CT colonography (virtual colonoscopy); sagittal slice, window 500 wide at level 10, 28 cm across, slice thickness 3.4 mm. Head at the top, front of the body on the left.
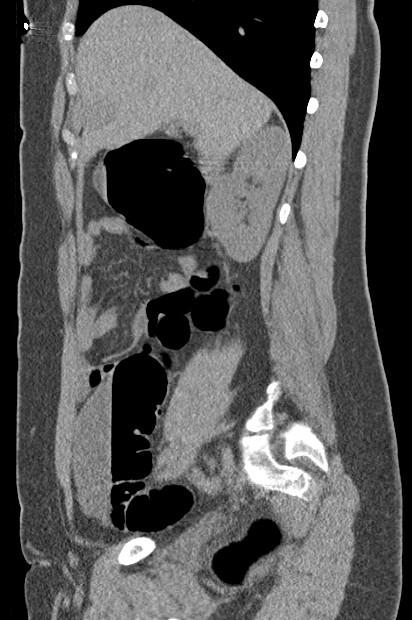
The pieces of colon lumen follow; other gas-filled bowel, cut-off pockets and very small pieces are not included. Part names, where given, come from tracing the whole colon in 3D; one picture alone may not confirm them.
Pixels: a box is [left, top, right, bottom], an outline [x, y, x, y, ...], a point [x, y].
The fluid lies against the anterior wall of the bowel, so the patient is prone.
The plane lies 5 cm right of the midline. 7 separate pieces of colon lumen.
1. Colon: [89, 355, 166, 479]; 3.6 cm wide; about 25% fluid, untagged (40 HU), up to 17 mm deep, fluid at [102, 375, 113, 391] and [89, 397, 113, 477].
2. Colon: [93, 141, 204, 247]; 4.5 cm wide; about 5% fluid, not tagged, about 30 HU, fluid at [93, 165, 112, 206].
3. Colon: [97, 507, 123, 528]; 0.7 cm wide; about 50% fluid, not tagged, about 40 HU, up to 11 mm deep, fluid at [97, 513, 112, 522].
4. Colon: [112, 484, 142, 506]; 0.7 cm wide; gas only.
5. Colon: [127, 487, 188, 528]; 1.9 cm wide; no fluid.
6. Colon: [193, 295, 224, 328]; 2.0 cm wide; gas-filled, no fluid.
7. Rectum: outline [261, 525, 269, 526, 273, 530, 275, 536, 273, 542, 266, 547, 256, 549, 244, 565, 238, 577, 233, 579, 228, 578, 219, 568, 217, 563, 218, 557, 223, 551, 230, 550, 234, 547, 247, 546, 252, 541, 251, 536]; 1.8 cm wide; no fluid.